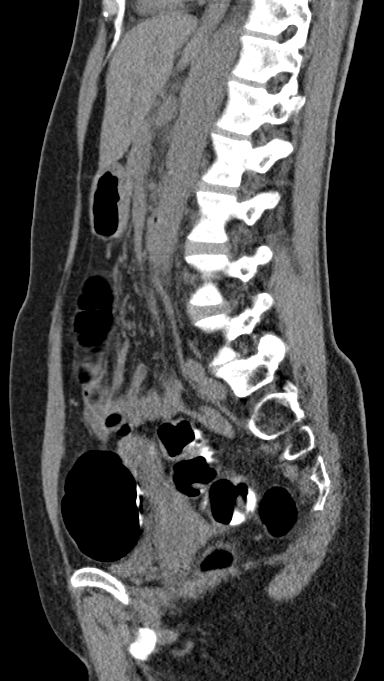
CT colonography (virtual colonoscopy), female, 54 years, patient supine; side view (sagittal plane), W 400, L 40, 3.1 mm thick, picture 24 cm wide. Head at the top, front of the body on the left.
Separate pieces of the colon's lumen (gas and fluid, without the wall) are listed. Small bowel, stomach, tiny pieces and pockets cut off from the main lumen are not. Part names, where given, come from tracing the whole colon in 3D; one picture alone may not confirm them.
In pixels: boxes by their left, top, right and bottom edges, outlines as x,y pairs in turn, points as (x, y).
The plane lies 2 cm left of the midline. 7 separate pieces of colon lumen.
1. Colonic loop: (l=63, t=453, r=143, b=559); 4.4 cm wide; a little fluid, contrast-tagged, about 450 HU, up to 4 mm deep, fluid at (l=134, t=486, r=139, b=504).
2. Colonic loop: (l=78, t=311, r=108, b=339); 1.4 cm wide; filled with gas.
3. Colonic loop: (l=83, t=296, r=107, b=308); 0.7 cm wide; no fluid.
4. Colonic loop: outline (182,424,188,425,189,430,192,433,192,437,190,440,183,444,177,452,172,454,168,446,162,439,159,429,163,425,169,425,172,428,178,428); 1.3 cm wide; gas only.
5. Colonic loop: outline (204,455,207,455,210,459,210,462,203,463,208,470,213,471,213,475,207,480,192,480,187,485,187,488,195,490,197,493,189,495,183,491,176,482,175,479,178,470,175,467,179,463,191,462,194,459,203,458); 1.2 cm wide; almost all gas.
6. Colonic loop: (l=212, t=481, r=240, b=523); 1.3 cm wide; about 10% fluid, tagged (820 HU), up to 8 mm deep, fluid at (l=228, t=514, r=240, b=523).
7. Colonic loop: (l=261, t=489, r=294, b=533); 2.0 cm wide; gas only.